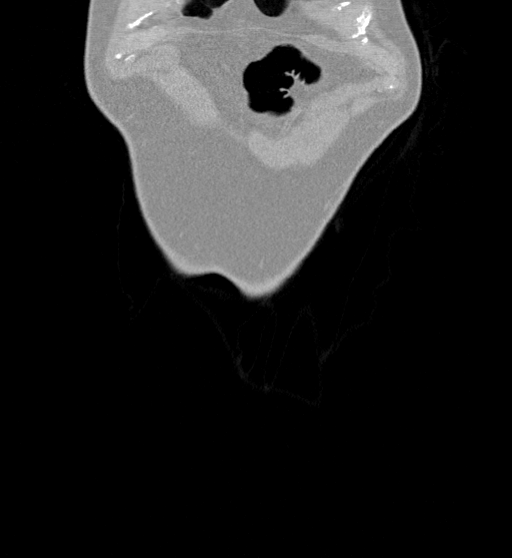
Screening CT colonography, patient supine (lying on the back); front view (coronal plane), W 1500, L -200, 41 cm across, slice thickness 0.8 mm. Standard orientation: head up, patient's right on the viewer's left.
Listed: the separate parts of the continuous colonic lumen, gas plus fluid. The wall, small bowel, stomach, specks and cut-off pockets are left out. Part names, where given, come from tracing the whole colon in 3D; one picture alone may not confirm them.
Boxes give (left top right bottom), outlines (x y x y ...) and points (x y), in pixels.
One piece of colon lumen.
Colonic loop, near the midline, at outline (278 46 296 49 301 59 318 68 319 75 308 83 304 77 301 78 300 71 295 74 294 68 290 72 284 71 285 76 292 78 292 83 288 88 279 87 278 90 286 92 283 99 291 99 288 110 256 111 250 107 250 95 244 84 245 70 252 62 262 60): 3.0 cm wide, gas-filled, no fluid.